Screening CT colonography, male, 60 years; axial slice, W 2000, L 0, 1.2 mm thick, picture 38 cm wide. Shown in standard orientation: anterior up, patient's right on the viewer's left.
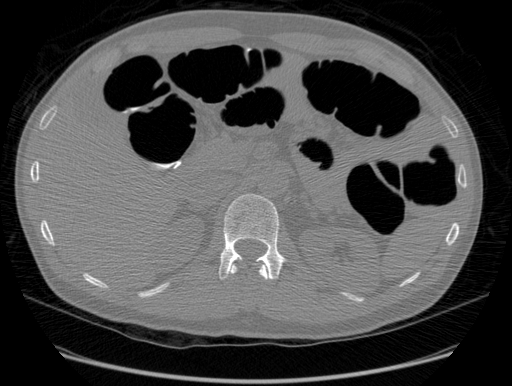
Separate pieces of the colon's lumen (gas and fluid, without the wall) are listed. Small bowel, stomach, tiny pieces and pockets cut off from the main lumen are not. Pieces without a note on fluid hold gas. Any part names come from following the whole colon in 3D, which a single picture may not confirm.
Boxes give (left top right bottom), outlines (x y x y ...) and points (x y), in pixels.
Position: supine, as the fluid layers on the posterior side.
The slice lies about 12 cm above the top of the iliac crests. Colon lumen: 8 pieces.
1. Right colic (hepatic) flexure, on the patient's right: (104 56 169 110); 3.1 cm wide.
2. Ascending colon near the right colic (hepatic) flexure, on the patient's right: (128 95 195 168); 3.9 cm wide; fluid fills about 5%, tagged bright, near 630 HU, fluid at (148 157 182 168).
3. Transverse colon, on the patient's right: (168 45 262 102); 3.6 cm wide.
4. Transverse colon, near the midline: (264 50 279 67); 1.1 cm wide.
5. Transverse colon, on the patient's left: outline (326 60 363 67 372 82 378 73 393 80 417 99 417 114 389 136 380 134 383 126 379 123 372 135 354 131 335 116 336 106 326 113 308 97 304 70 313 62 319 69); 3.6 cm wide.
6. Descending colon, on the patient's left: outline (361 165 368 165 376 178 402 199 404 206 402 219 389 233 381 233 375 229 354 208 349 199 348 177 355 167); 2.9 cm wide.
7. Descending colon, on the patient's left: outline (380 162 388 162 397 168 399 188 389 183 382 174 377 164); 1.1 cm wide.
8. Descending colon, on the patient's left: (403 148 455 204); 2.9 cm wide.